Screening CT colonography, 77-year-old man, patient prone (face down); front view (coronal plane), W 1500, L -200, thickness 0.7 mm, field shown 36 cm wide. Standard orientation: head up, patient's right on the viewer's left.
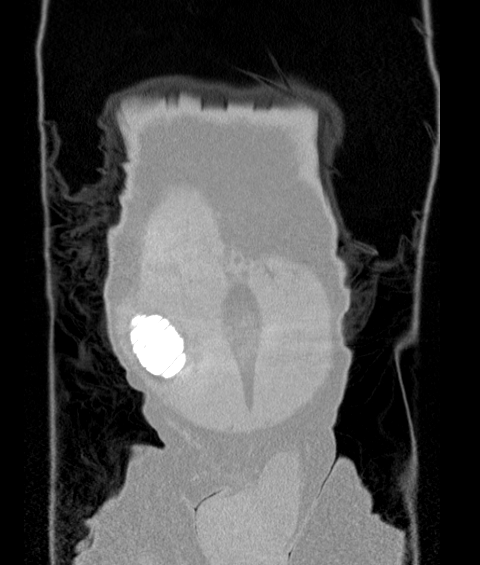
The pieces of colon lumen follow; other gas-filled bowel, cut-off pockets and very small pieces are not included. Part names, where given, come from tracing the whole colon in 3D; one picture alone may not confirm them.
Positions are pixels; a box gives two corners and an outline is an SVG path.
Colon lumen: one piece.
1. Cecum near the ascending colon, on the patient's right: x1=131 y1=315 x2=186 y2=376; 3.5 cm wide; filled with fluid, tagged (1270 HU).